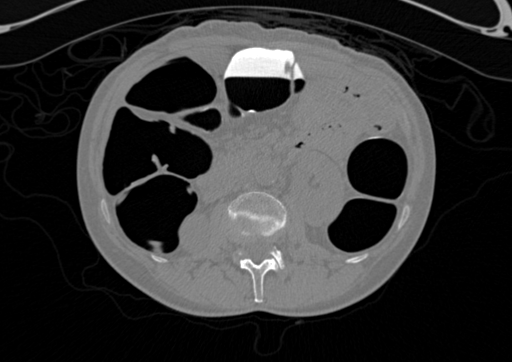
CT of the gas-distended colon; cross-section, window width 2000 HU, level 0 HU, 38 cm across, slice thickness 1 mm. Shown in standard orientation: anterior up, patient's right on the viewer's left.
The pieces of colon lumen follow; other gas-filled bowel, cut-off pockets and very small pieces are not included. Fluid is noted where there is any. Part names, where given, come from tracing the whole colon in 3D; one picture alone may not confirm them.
Boxes give (left top right bottom), outlines (x y x y ...) and points (x y), in pixels.
Patient prone (face down): fluid settles along the anterior wall.
The slice lies about 9 cm above the top of the iliac crests. The open lumen of the colon shows in 7 places.
1. Transverse colon running into the hepatic flexure, on the patient's right: outline (122 107 143 121 166 122 172 134 177 128 201 139 211 154 208 168 194 177 186 177 168 170 169 164 161 164 152 153 150 160 156 170 131 181 115 194 110 193 104 181 103 163 114 118); 3.5 cm wide.
2. Ascending colon near the hepatic flexure, on the patient's right: outline (161 175 185 181 188 183 186 192 189 195 193 192 196 196 193 209 177 228 177 245 167 252 161 240 148 239 149 249 133 241 121 226 116 210 133 188); 4.3 cm wide.
3. Transverse colon, on the patient's right: (126 57 215 112); 3.5 cm wide.
4. Transverse colon, on the patient's right: outline (212 109 218 112 220 118 218 125 212 129 206 129 191 123 185 119 185 117 188 115 201 113); 1.4 cm wide.
5. Transverse colon, near the midline: (225 42 303 110); 4.7 cm wide; about 55% fluid, tagged bright, near 930 HU, up to 29 mm deep, fluid at (225 42 303 80).
6. Descending colon, on the patient's left: (328 199 395 251); 3.5 cm wide.
7. Transverse colon near the splenic flexure, on the patient's left: (348 139 406 198); 4.2 cm wide.